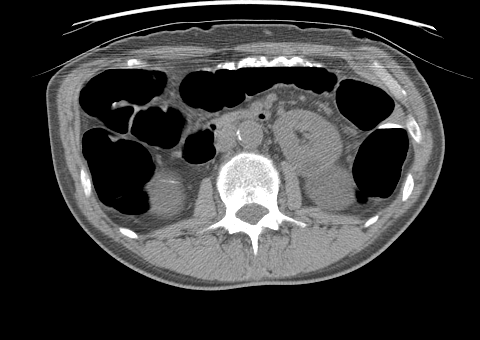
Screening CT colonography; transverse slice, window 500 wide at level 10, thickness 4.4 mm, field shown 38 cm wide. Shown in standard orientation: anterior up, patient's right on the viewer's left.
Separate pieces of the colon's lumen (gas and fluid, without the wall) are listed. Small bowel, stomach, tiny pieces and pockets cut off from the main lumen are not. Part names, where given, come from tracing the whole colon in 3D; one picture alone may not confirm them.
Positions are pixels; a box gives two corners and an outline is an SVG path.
Position: prone, as the fluid layers on the anterior side.
The slice lies about 8 cm above the top of the iliac crests. 7 separate pieces of colon lumen.
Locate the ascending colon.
On the patient's right, outline M96 129L102 130L112 144L129 141L140 145L151 160L146 180L134 190L111 195L106 202L96 189L83 146L84 135Z, 3.8 cm wide, no fluid; on the patient's right, x1=116 y1=192 x2=145 y2=213, 1.5 cm wide, gas-filled, no fluid.
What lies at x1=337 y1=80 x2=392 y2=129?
Transverse colon, 3.1 cm wide, no fluid.
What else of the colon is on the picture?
Transverse colon near the right colic (hepatic) flexure, on the patient's right, outline M131 60L144 62L150 67L146 73L156 85L157 91L143 102L122 97L109 104L106 110L108 113L132 109L126 119L125 131L121 132L111 127L101 115L89 113L80 99L83 90L90 91L91 80L106 72L108 66Z, 2.8 cm wide, about 10% fluid, up to 10 mm deep, fluid at x1=106 y1=60 x2=150 y2=72.
Transverse colon, on the patient's right, x1=132 y1=109 x2=180 y2=147, 2.5 cm wide, gas only.
Transverse colon, across the midline, outline M247 58H299L319 64V68L334 80L320 91L299 86L294 81L279 80L252 94L244 90L239 102L230 106L223 104L213 110L193 105L183 96L182 85L189 75L207 72L215 76L222 70L219 66Z, 2.7 cm wide, 20% of it is fluid, tagged bright, near 320 HU, up to 10 mm deep, fluid at x1=219 y1=58 x2=320 y2=70.
Descending colon, on the patient's left, x1=353 y1=124 x2=406 y2=196, 3.5 cm wide, fluid fills about 5%, tagged (640 HU), up to 5 mm deep, fluid at x1=380 y1=124 x2=402 y2=129.